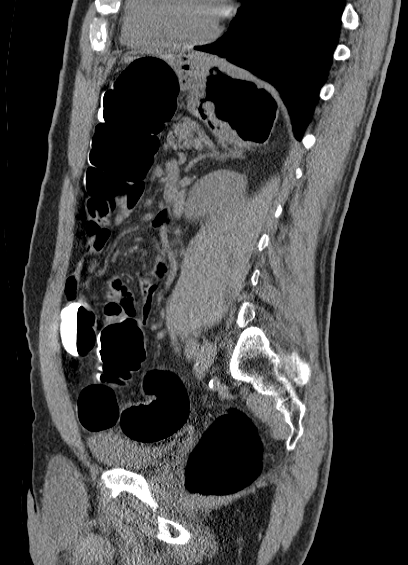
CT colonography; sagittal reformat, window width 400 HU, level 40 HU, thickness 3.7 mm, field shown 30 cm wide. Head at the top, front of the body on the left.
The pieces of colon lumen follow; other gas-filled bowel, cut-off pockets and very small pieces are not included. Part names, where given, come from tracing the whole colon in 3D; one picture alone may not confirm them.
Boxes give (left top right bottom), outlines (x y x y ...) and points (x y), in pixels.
Patient prone (lying on the front): fluid settles along the front wall.
The plane lies 4 cm left of the midline. The open lumen of the colon shows in 6 places.
Sigmoid colon at (62 305 93 354): 2.2 cm wide, about 55% fluid, contrast-tagged, about 1090 HU, up to 13 mm deep, fluid at (62 305 79 354). Sigmoid colon at (78 386 116 429): 2.8 cm wide, filled with gas. Transverse colon at outline (142 58 160 60 172 72 177 84 175 108 163 121 148 112 143 114 162 125 156 133 147 133 158 142 142 177 124 179 122 187 110 195 94 195 84 182 89 169 106 177 110 175 90 160 96 127 108 124 98 118 101 98 110 91 116 94 121 74): 4.2 cm wide, a little fluid, contrast-tagged, about 1040 HU, up to 7 mm deep, fluid at (98 106 106 122). Sigmoid colon at (97 323 144 377): 3.2 cm wide, under 5% fluid, tagged (510 HU), up to 4 mm deep, fluid at (98 347 102 358). Sigmoid colon at outline (154 373 165 373 176 378 186 396 187 415 184 422 167 436 149 441 139 440 127 434 122 426 122 418 126 411 140 405 148 408 158 399 155 391 147 391 145 387 146 381): 2.6 cm wide, gas-filled, no fluid. Rectum at (187 415 259 493): 4.5 cm wide, gas-filled, no fluid.